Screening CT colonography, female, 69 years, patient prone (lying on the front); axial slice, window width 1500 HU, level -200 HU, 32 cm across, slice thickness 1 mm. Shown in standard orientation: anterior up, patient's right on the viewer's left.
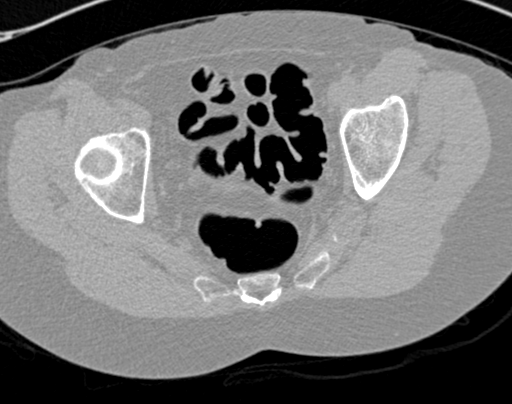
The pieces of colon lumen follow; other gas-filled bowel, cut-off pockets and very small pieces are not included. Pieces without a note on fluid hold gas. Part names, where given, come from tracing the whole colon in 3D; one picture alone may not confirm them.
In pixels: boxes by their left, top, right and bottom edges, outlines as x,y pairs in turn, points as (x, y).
The slice lies about 10 cm below the iliac crests. Colon lumen: 4 pieces.
Sigmoid colon, on the patient's right, at outline (206,148,211,151,214,151,214,159,216,164,222,169,222,175,220,173,215,175,211,172,206,171,201,166,199,162,200,154): 1.0 cm wide. Upper rectum or lowest sigmoid colon, near the midline, at (l=199, t=215, r=297, b=272): 2.8 cm wide. Sigmoid colon, near the midline, at outline (285,64,297,67,306,76,301,85,308,91,311,103,297,113,320,120,326,148,317,155,325,160,320,163,317,178,292,181,286,177,283,163,276,160,278,180,267,182,273,188,268,192,252,176,246,177,240,160,228,172,224,154,231,143,246,137,249,128,253,131,252,160,257,169,262,164,260,143,271,135,282,138,293,159,302,161,289,138,297,137,300,131,286,130,274,114,273,101,278,96,270,89,272,75): 1.9 cm wide. Sigmoid colon, near the midline, at (l=285, t=188, r=310, b=201): 0.7 cm wide.